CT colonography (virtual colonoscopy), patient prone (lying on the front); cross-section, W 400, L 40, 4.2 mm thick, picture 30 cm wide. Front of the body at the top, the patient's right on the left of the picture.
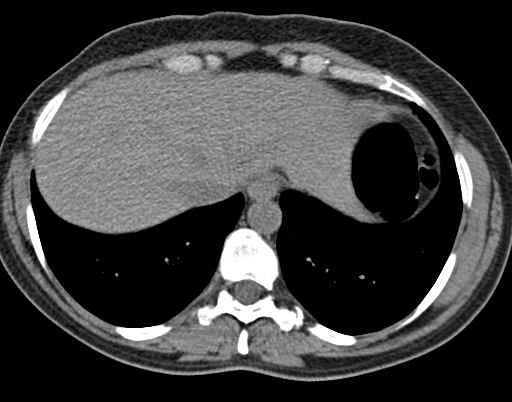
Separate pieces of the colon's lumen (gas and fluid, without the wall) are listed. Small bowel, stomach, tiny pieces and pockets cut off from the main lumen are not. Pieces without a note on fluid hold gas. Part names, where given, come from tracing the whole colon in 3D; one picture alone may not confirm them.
In pixels: boxes by their left, top, right and bottom edges, outlines as x,y pairs in turn, points as (x, y).
Height: about 21 cm above the iliac crests. The open lumen of the colon shows in one place.
Splenic flexure, on the patient's left, at (l=355, t=127, r=416, b=216): 3.6 cm wide.